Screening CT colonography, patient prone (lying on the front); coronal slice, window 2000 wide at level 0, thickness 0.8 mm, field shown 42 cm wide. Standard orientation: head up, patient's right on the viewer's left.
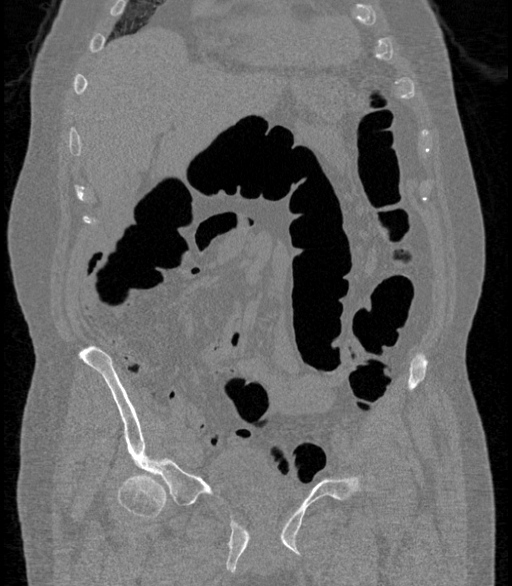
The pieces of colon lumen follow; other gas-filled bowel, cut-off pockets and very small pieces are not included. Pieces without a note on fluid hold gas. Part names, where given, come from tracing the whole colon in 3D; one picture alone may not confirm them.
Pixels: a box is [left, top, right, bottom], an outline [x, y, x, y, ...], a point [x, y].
11 separate pieces of colon lumen.
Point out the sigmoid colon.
Near the midline, [226, 379, 267, 422], 2.6 cm wide; near the midline, [279, 458, 287, 473], 0.6 cm wide; on the patient's left, [282, 401, 331, 410], 0.8 cm wide, filled with fluid, untagged (50 HU); on the patient's left, [294, 444, 325, 482], 2.2 cm wide; on the patient's left, outline [371, 360, 382, 364, 384, 366, 382, 368, 382, 374, 390, 379, 384, 386, 385, 389, 382, 394, 373, 401, 358, 397, 354, 393, 349, 379, 353, 371, 356, 371, 360, 366, 367, 366, 370, 363, 368, 361], 2.7 cm wide.
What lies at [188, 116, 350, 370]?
Transverse colon running into the hepatic flexure, 4.8 cm wide.
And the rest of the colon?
Stretch from the ascending colon to the cecum, on the patient's right, outline [169, 178, 179, 180, 191, 198, 190, 221, 176, 227, 187, 249, 180, 254, 176, 266, 153, 268, 162, 280, 152, 287, 129, 287, 117, 303, 103, 300, 97, 288, 97, 274, 117, 251, 125, 231, 137, 224, 135, 209, 140, 201], 4.0 cm wide.
Transverse colon, on the patient's left, outline [394, 276, 402, 276, 410, 282, 412, 296, 402, 326, 395, 329, 397, 336, 394, 343, 382, 344, 381, 351, 375, 353, 367, 350, 354, 333, 353, 319, 361, 309, 371, 311, 372, 293, 383, 281], 3.1 cm wide.
Transverse colon near the left colic (splenic) flexure, on the patient's left, [358, 110, 399, 207], 3.2 cm wide.
Left colic (splenic) flexure, on the patient's left, [371, 95, 384, 106], 0.8 cm wide.
Transverse colon, on the patient's left, outline [396, 210, 402, 210, 407, 215, 406, 219, 408, 227, 407, 230, 398, 240, 392, 240, 390, 238, 390, 229, 387, 225, 383, 224, 378, 213, 386, 213], 1.7 cm wide.